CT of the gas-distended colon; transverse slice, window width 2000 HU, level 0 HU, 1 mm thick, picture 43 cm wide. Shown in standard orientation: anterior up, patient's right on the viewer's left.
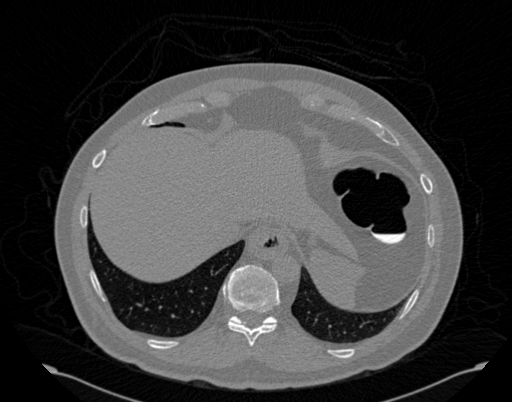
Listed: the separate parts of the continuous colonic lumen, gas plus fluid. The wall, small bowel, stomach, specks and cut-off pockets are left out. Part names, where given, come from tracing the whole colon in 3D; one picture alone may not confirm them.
Pixels: a box is [left, top, right, bottom], an outline [x, y, x, y, ...], a point [x, y].
Position: supine (lying on the back), as the fluid layers on the back side.
The slice lies about 23 cm above the top of the iliac crests. Colon lumen: one piece.
1. Left colic (splenic) flexure, on the patient's left: [334, 168, 409, 243]; 3.6 cm wide; 5% of it is fluid, contrast-tagged, about 940 HU, up to 10 mm deep, fluid at [373, 232, 404, 243].